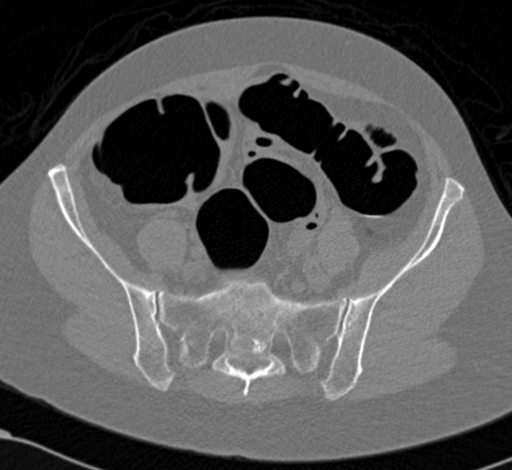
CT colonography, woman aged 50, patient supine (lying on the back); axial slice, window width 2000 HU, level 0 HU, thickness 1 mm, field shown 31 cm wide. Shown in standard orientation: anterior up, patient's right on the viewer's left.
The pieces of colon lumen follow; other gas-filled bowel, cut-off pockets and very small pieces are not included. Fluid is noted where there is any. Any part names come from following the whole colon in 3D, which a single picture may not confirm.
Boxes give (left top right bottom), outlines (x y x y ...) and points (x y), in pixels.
The slice lies about 5 cm below the iliac crests. The open lumen of the colon shows in 6 places.
1. Colon, on the patient's right: (93 95 218 202); 5.1 cm wide.
2. Colon, near the midline: (197 189 267 267); 3.9 cm wide.
3. Colon, near the midline: outline (209 103 217 105 224 110 226 114 228 121 228 131 227 136 225 138 222 138 217 134 212 124 207 110 207 105); 1.0 cm wide.
4. Colon, on the patient's left: outline (279 74 286 76 278 81 281 85 289 86 293 81 298 84 291 94 294 98 304 91 309 100 325 109 332 127 339 123 344 127 337 141 349 130 361 136 371 151 364 166 376 164 372 183 383 179 387 167 382 154 398 150 412 159 416 167 415 185 396 208 378 214 346 205 322 168 322 160 316 160 315 148 310 152 299 149 280 135 262 129 256 120 243 113 239 105 243 93); 3.0 cm wide.
5. Colon, near the midline: (243 159 315 221); 3.2 cm wide.
6. Colon, on the patient's left: (371 130 394 146); 0.8 cm wide.